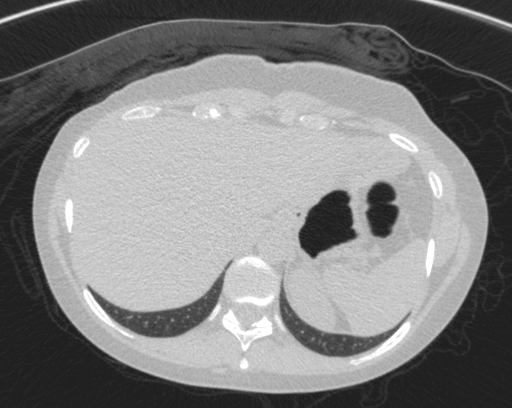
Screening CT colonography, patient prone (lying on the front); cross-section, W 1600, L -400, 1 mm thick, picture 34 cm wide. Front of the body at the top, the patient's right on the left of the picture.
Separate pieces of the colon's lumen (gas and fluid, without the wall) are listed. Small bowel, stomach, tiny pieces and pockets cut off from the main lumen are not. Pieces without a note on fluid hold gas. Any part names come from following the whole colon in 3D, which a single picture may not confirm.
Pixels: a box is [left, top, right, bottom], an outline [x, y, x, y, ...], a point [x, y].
The slice lies about 18 cm above the top of the iliac crests. One piece of colon lumen.
Left colic (splenic) flexure, on the patient's left, at [367, 183, 396, 235]: 1.7 cm wide.
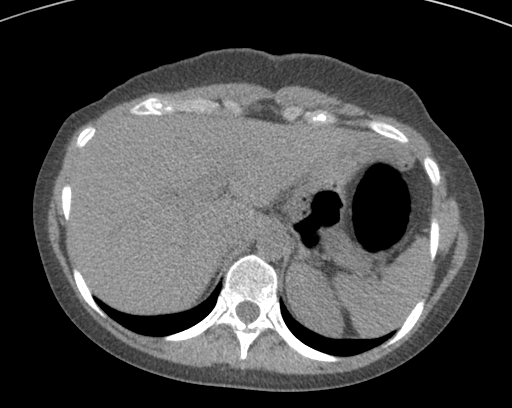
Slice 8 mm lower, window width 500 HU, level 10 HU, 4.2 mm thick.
Colon lumen: one piece.
Left colic (splenic) flexure, on the patient's left, at [355, 167, 407, 246]: 3.4 cm wide.
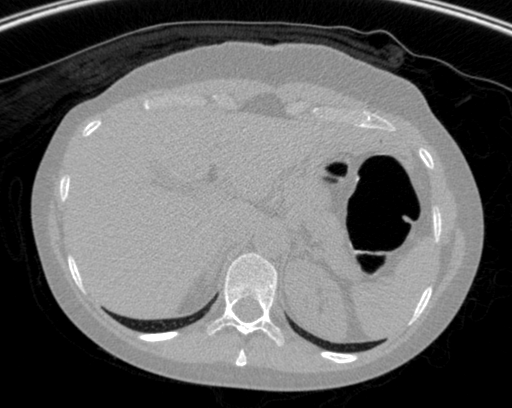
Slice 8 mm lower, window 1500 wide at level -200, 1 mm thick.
2 separate pieces of colon lumen.
Left colic (splenic) flexure, on the patient's left, at [347, 156, 419, 250]: 3.6 cm wide. Descending colon near the left colic (splenic) flexure, on the patient's left, at [358, 255, 382, 271]: 1.0 cm wide.